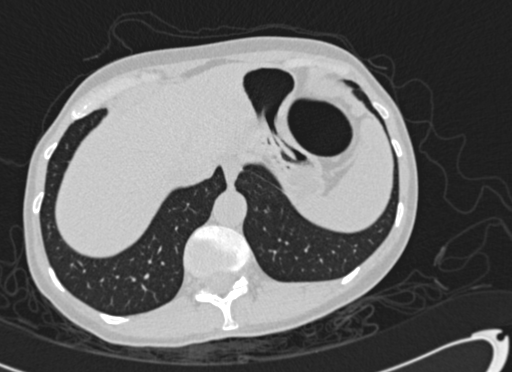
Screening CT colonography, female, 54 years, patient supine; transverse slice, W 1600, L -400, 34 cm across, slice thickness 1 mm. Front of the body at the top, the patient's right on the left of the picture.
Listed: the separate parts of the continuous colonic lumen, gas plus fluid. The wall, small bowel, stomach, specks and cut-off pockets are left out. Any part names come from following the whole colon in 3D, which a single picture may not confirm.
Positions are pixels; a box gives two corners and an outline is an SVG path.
Height: about 14 cm above the iliac crests. One piece of colon lumen.
| Part | Side | Place | Width | Content |
| --- | --- | --- | --- | --- |
| splenic flexure | on the patient's left | x1=288 y1=100 x2=351 y2=155 | 3.3 cm | gas-filled, no fluid |